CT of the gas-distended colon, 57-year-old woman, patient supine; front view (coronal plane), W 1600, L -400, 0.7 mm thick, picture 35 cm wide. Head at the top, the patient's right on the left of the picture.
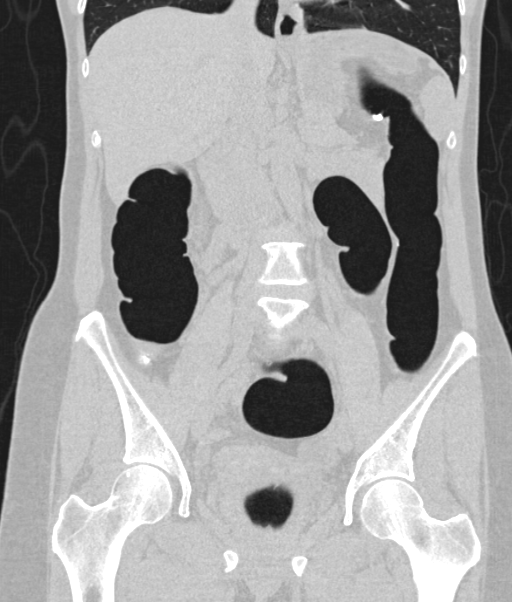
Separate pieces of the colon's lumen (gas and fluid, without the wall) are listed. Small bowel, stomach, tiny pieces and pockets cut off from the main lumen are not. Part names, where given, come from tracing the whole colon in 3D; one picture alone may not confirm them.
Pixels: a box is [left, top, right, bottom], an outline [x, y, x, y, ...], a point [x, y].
The open lumen of the colon shows in 5 places.
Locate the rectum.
Near the midline, [246, 490, 291, 524], 2.1 cm wide, no fluid.
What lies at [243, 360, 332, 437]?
Sigmoid colon near the rectum, 4.0 cm wide, filled with gas.
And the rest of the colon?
Ascending colon near the hepatic flexure, on the patient's right, [112, 169, 197, 342], 4.7 cm wide, gas only.
Sigmoid colon, on the patient's left, outline [331, 177, 343, 177, 356, 185, 379, 213, 389, 235, 385, 272, 369, 292, 358, 291, 345, 278, 339, 254, 348, 252, 350, 247, 329, 237, 329, 226, 321, 222, 315, 210, 314, 193, 323, 180], 3.5 cm wide, gas-filled, no fluid.
Descending colon near the sigmoid colon, on the patient's left, outline [371, 82, 403, 96, 437, 148, 436, 205, 432, 213, 441, 238, 435, 271, 437, 321, 433, 345, 426, 359, 414, 369, 401, 368, 390, 346, 396, 337, 388, 328, 387, 297, 400, 240, 386, 212, 384, 170, 394, 146, 389, 140, 390, 116, 384, 116, 382, 110, 371, 113, 363, 102, 362, 89], 3.7 cm wide, gas-filled; some tagged residue lies along the wall.